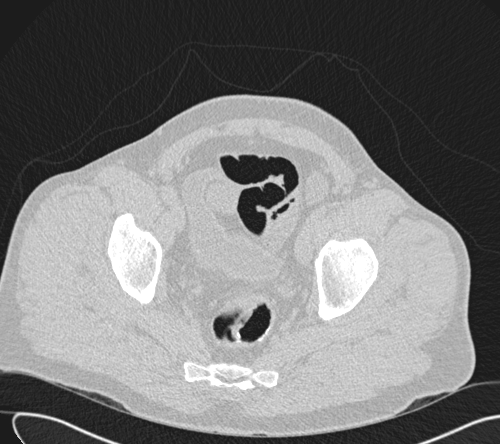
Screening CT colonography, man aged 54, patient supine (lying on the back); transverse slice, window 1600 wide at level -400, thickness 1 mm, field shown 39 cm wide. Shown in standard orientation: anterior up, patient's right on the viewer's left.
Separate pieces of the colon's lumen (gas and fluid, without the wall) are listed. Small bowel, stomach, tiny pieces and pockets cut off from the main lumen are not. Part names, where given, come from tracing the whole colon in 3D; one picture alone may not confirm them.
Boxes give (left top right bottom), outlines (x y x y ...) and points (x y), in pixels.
The slice lies about 12 cm below the top of the iliac crests. Colon lumen: 2 pieces.
1. Rectum, near the midline: (214 317 232 339); 1.1 cm wide; no fluid.
2. Rectum, near the midline: outline (264 304 269 313 267 327 255 339 243 339 240 333 240 329 245 325 252 316 254 311 259 306 262 306); 1.5 cm wide; gas-filled; some tagged residue lies along the wall.